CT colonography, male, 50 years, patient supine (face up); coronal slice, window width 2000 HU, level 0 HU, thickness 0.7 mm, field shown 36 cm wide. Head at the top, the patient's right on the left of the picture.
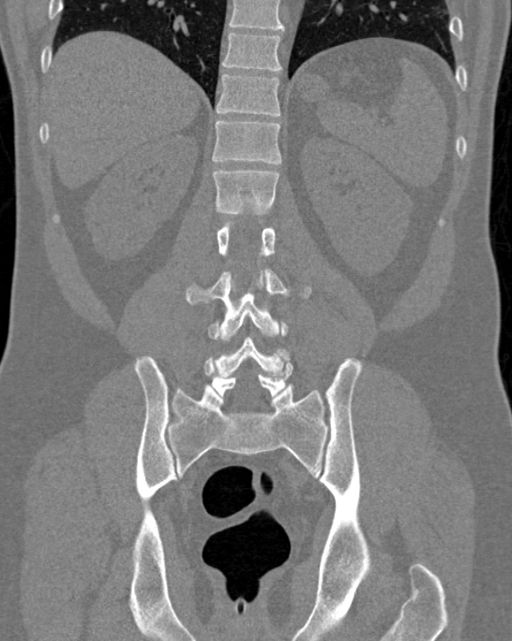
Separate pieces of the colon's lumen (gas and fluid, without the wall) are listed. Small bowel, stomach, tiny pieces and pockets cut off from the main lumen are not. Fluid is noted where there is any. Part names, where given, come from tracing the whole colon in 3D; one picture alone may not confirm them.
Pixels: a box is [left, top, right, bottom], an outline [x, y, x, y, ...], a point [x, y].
The open lumen of the colon shows in 3 places.
1. Upper rectum or lowest sigmoid colon, near the midline: [203, 466, 254, 517]; 3.0 cm wide.
2. Rectum, near the midline: outline [261, 512, 283, 529, 289, 542, 288, 555, 281, 564, 257, 579, 257, 591, 250, 601, 240, 594, 233, 600, 224, 573, 204, 561, 204, 547, 212, 535, 243, 524]; 3.9 cm wide.
3. Upper rectum or lowest sigmoid colon, near the midline: [261, 473, 271, 492]; 0.5 cm wide.